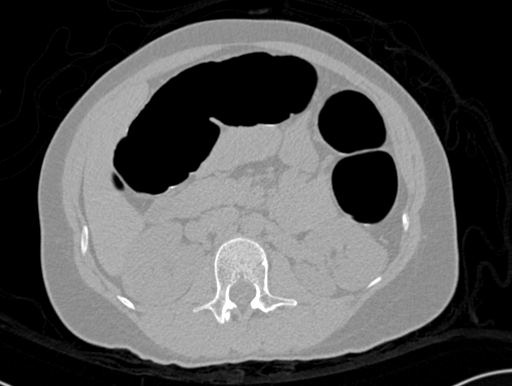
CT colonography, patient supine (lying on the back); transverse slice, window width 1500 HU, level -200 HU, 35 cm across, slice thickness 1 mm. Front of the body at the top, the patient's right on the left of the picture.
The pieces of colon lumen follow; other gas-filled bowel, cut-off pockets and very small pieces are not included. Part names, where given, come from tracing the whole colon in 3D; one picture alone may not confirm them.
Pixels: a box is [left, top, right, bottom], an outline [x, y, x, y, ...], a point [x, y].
The slice lies about 8 cm above the iliac crests. The open lumen of the colon shows in 3 places.
1. Transverse colon running into the right colic (hepatic) flexure, across the midline: outline [261, 52, 273, 57, 297, 57, 312, 66, 316, 82, 305, 107, 274, 123, 230, 125, 209, 116, 219, 132, 195, 170, 161, 192, 131, 187, 114, 165, 115, 150, 154, 94, 169, 80, 199, 64]; 5.3 cm wide; filled with gas.
2. Transverse colon near the left colic (splenic) flexure, on the patient's left: [319, 91, 385, 152]; 4.0 cm wide; gas-filled, no fluid.
3. Descending colon near the left colic (splenic) flexure, on the patient's left: [332, 151, 396, 222]; 4.2 cm wide; gas only.
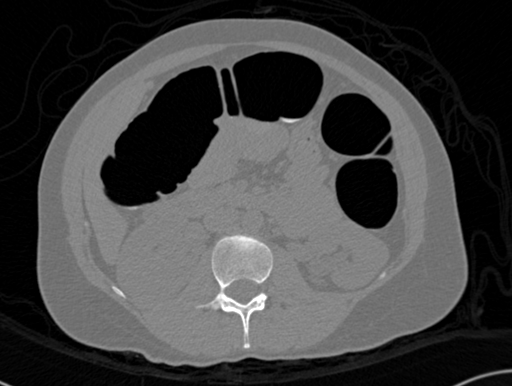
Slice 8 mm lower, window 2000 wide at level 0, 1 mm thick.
The open lumen of the colon shows in 6 places.
1. Right colic (hepatic) flexure, on the patient's right: outline [207, 66, 214, 71, 222, 110, 212, 119, 217, 130, 197, 163, 172, 191, 156, 190, 156, 199, 131, 205, 136, 208, 126, 208, 126, 204, 111, 199, 101, 170, 108, 157, 116, 157, 115, 144, 121, 134, 148, 110, 170, 80]; 5.1 cm wide; filled with gas.
2. Transverse colon near the right colic (hepatic) flexure, near the midline: outline [223, 69, 226, 69, 229, 73, 229, 78, 238, 109, 237, 114, 230, 114, 228, 112, 228, 105, 226, 101, 223, 78, 221, 73]; 0.7 cm wide; gas only.
3. Transverse colon, near the midline: [233, 52, 322, 122]; 4.4 cm wide; a little fluid, tagged (480 HU), up to 5 mm deep, fluid at [282, 116, 298, 122].
4. Transverse colon near the left colic (splenic) flexure, on the patient's left: [322, 94, 389, 154]; 4.0 cm wide; no fluid.
5. Descending colon, on the patient's left: [336, 159, 396, 227]; 4.0 cm wide; no fluid.
6. Transverse colon, on the patient's left: [376, 138, 391, 154]; 0.6 cm wide; gas only.
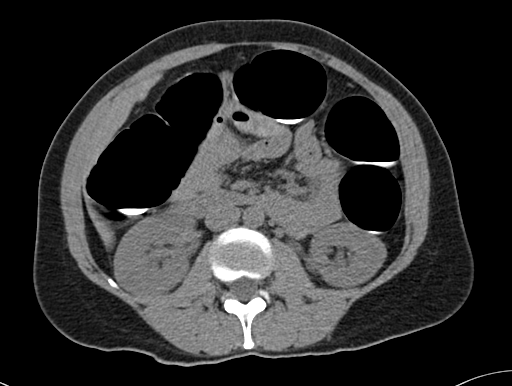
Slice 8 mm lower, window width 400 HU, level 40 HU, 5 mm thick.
5 separate pieces of colon lumen.
1. Right colic (hepatic) flexure running into the ascending colon, on the patient's right: outline [195, 76, 216, 82, 218, 101, 207, 126, 191, 143, 192, 152, 178, 182, 165, 187, 169, 194, 154, 208, 138, 214, 113, 210, 94, 198, 89, 183, 101, 156, 121, 133, 133, 132, 138, 121, 155, 116, 176, 135, 187, 138, 164, 117, 159, 106, 171, 89]; 4.8 cm wide; a little fluid, tagged bright, near 680 HU, up to 5 mm deep, fluid at [111, 207, 151, 214].
2. Transverse colon, near the midline: outline [245, 69, 249, 78, 249, 85, 253, 96, 253, 106, 241, 99, 236, 88, 237, 77]; 1.0 cm wide; gas-filled, no fluid.
3. Transverse colon, on the patient's left: [252, 51, 324, 123]; 4.4 cm wide; a little fluid, contrast-tagged, about 630 HU, up to 5 mm deep, fluid at [277, 117, 301, 123].
4. Transverse colon, on the patient's left: [327, 98, 397, 165]; 3.9 cm wide; a little fluid, contrast-tagged, about 380 HU, up to 4 mm deep, fluid at [373, 160, 393, 165].
5. Descending colon, on the patient's left: [341, 167, 399, 229]; 3.4 cm wide; gas, with bright residue at its wall.